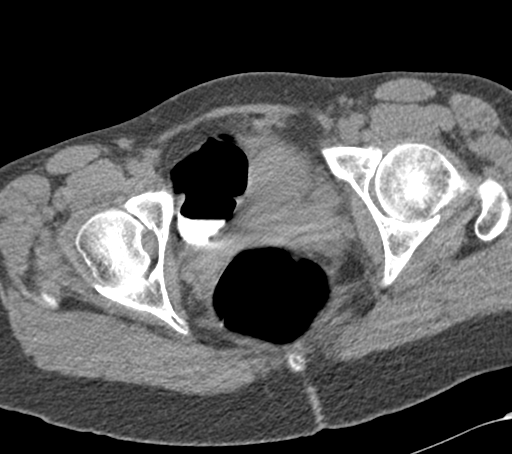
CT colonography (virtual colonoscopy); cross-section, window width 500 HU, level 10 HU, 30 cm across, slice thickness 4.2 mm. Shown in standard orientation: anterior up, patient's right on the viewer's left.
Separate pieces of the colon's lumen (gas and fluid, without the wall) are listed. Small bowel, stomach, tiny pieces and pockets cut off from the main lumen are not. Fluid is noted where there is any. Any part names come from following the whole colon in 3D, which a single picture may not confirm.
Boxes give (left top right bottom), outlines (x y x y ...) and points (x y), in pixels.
The fluid lies against the posterior wall of the bowel, so the patient is supine (lying on the back).
Height: about 14 cm below the iliac crests. 2 separate pieces of colon lumen.
| Part | Side | Place | Width | Content |
| --- | --- | --- | --- | --- |
| colon | on the patient's right | (173 141 246 245) | 3.1 cm | about 20% fluid, tagged bright, near 710 HU, up to 19 mm deep, fluid at (179 213 229 245) |
| rectum | near the midline | (216 251 322 339) | 4.7 cm | gas |